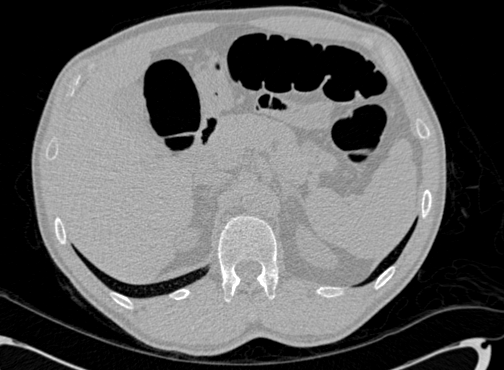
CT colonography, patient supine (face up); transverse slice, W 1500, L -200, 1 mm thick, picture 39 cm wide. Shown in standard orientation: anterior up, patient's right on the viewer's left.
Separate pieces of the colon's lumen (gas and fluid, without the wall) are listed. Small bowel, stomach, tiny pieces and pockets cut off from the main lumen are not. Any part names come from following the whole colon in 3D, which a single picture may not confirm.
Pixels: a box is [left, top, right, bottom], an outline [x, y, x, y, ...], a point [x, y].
The slice lies about 12 cm above the iliac crests. 5 separate pieces of colon lumen.
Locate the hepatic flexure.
On the patient's right, [144, 60, 199, 135], 4.0 cm wide, gas-filled, no fluid; on the patient's right, [165, 136, 192, 149], 1.1 cm wide, filled with gas.
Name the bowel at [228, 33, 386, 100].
Transverse colon near the splenic flexure, 3.7 cm wide, filled with gas.
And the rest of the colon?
Descending colon near the splenic flexure, on the patient's left, [332, 105, 385, 149], 2.6 cm wide, filled with gas.
Descending colon near the splenic flexure, on the patient's left, [349, 155, 366, 161], 0.5 cm wide, no fluid.